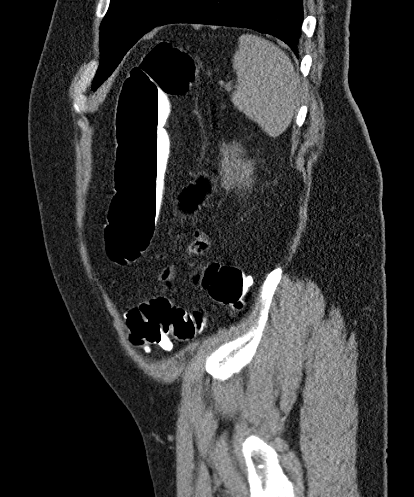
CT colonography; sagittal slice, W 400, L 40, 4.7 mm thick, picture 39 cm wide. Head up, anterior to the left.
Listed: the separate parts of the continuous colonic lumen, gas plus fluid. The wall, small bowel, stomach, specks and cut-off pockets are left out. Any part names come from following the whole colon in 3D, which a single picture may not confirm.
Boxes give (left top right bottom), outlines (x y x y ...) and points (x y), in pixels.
The fluid lies against the posterior wall of the bowel, so the patient is supine.
The plane lies 12 cm left of the midline. Colon lumen: 4 pieces.
1. Colonic loop: (106 68 168 261); 4.6 cm wide; about 15% fluid, contrast-tagged, about 720 HU, up to 14 mm deep, fluid at (154 90 168 213).
2. Colonic loop: outline (159 299 167 301 171 310 174 307 175 310 180 309 183 312 181 318 186 324 190 319 193 328 192 335 181 337 175 334 175 325 171 319 167 323 166 330 161 320 157 322 158 331 164 333 168 339 167 342 157 341 156 339 150 341 145 335 138 337 133 333 128 322 129 313 135 310 141 322 146 324 149 318 141 306 143 304 151 307 151 301); 1.8 cm wide; 5% of it is fluid, tagged bright, near 740 HU, up to 9 mm deep, fluid at (159 332 168 341).
3. Colonic loop: outline (163 43 169 46 168 50 177 50 181 55 187 56 192 63 192 74 191 76 189 73 184 77 183 80 187 86 181 92 171 93 164 90 140 66 147 56 159 44); 3.4 cm wide; gas-filled, no fluid.
4. Colonic loop: outline (215 265 217 267 215 270 216 274 221 272 223 267 226 267 233 268 240 274 251 278 251 283 246 287 244 293 239 294 235 300 228 300 226 302 213 297 209 291 212 283 209 281 204 286 203 279 209 268); 2.8 cm wide; about 15% fluid, contrast-tagged, about 730 HU, up to 10 mm deep, fluid at (241 274 251 294).